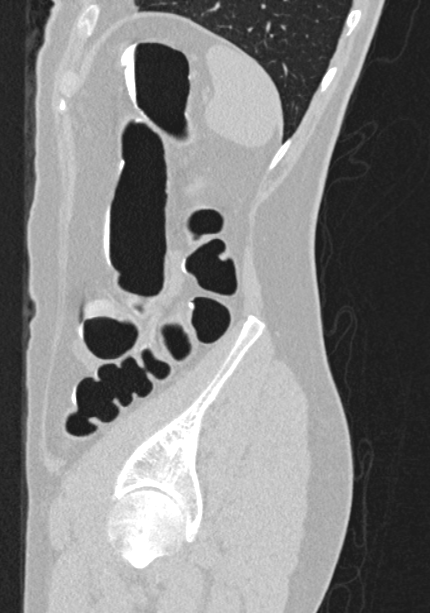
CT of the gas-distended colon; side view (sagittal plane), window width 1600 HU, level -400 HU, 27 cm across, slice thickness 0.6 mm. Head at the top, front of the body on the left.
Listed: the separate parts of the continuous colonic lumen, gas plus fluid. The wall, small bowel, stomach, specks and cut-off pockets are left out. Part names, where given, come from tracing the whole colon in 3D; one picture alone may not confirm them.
Positions are pixels; a box gives two corners and an outline is an SVG path.
Patient prone: fluid settles along the front wall.
The plane lies 8 cm left of the midline. The open lumen of the colon shows in 9 places.
1. Sigmoid colon: outline M128 358H132L144 370L151 384L150 390L144 396L133 391L126 405H122L116 396L113 397L111 402L117 408V414L111 420L89 416L87 421L95 427L94 430L80 435L70 433L67 421L79 409L78 385L86 378L99 382L101 378L98 372L103 365L113 364L121 368L123 361Z; 2.1 cm wide; gas, with bright residue at its wall.
2. Transverse colon: x1=78 y1=319 x2=136 y2=358; 2.5 cm wide; fluid fills about 5%, tagged bright, near 310 HU, up to 4 mm deep, fluid at x1=78 y1=321 x2=84 y2=335.
3. Transverse colon: x1=104 y1=123 x2=166 y2=295; 3.9 cm wide; about 5% fluid, contrast-tagged, about 520 HU, up to 6 mm deep, fluid at x1=104 y1=206 x2=113 y2=267.
4. Descending colon running into the splenic flexure: x1=121 y1=43 x2=188 y2=136; 3.8 cm wide; 15% of it is fluid, contrast-tagged, about 1260 HU, up to 11 mm deep, fluid at x1=121 y1=44 x2=137 y2=103.
5. Sigmoid colon near the descending colon: outline M145 350L149 351L155 360L161 361L162 363H165L167 365L168 372L164 377L159 378L152 372L148 371L143 359V353Z; 0.9 cm wide; gas only.
6. Sigmoid-descending junction: x1=163 y1=326 x2=189 y2=359; 1.3 cm wide; gas-filled, no fluid.
7. Descending colon: outline M215 239L222 241L224 245L223 251L218 253L217 257L222 262L230 259L233 265L236 286L231 293H221L201 286L195 274L188 271L186 267L187 259L196 250Z; 2.0 cm wide; gas-filled, no fluid.
8. Descending colon: x1=189 y1=210 x2=222 y2=234; 1.5 cm wide; gas-filled, no fluid.
9. Sigmoid-descending junction: x1=192 y1=297 x2=229 y2=342; 2.2 cm wide; gas-filled, no fluid.